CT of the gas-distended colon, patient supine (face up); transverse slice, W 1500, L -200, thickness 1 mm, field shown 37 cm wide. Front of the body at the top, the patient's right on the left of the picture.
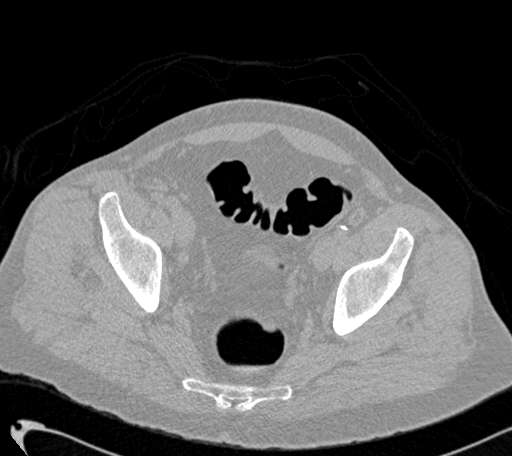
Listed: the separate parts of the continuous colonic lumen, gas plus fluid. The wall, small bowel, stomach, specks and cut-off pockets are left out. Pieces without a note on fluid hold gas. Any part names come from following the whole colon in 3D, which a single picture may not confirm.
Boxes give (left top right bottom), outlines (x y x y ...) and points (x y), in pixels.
Height: about 11 cm below the top of the iliac crests. 3 separate pieces of colon lumen.
1. Sigmoid colon, near the midline: outline (234 161 241 162 249 176 248 182 241 186 241 191 244 194 250 192 252 203 259 205 262 213 267 211 269 220 267 228 261 226 260 217 257 222 253 222 258 212 256 209 251 212 247 220 236 221 235 217 242 210 239 206 233 210 231 215 225 215 220 208 226 202 223 199 216 199 207 177 222 163); 2.3 cm wide.
2. Rectum near the sigmoid colon, near the midline: (217 320 283 371); 3.1 cm wide; about 5% fluid, up to 5 mm deep, fluid at (247 365 265 371).
3. Sigmoid colon, on the patient's left: outline (318 178 325 178 333 186 342 189 340 210 320 226 310 223 305 234 293 233 290 223 286 225 286 233 276 231 274 222 277 213 280 210 284 213 288 210 287 197 292 191 303 189 305 198 309 202 318 199 309 190 309 186); 2.0 cm wide.
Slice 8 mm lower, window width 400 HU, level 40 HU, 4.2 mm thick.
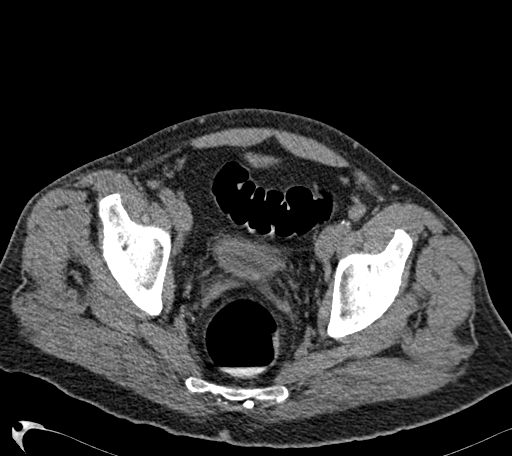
The open lumen of the colon shows in 2 places.
1. Rectum, near the midline: (207 304 272 375); 4.4 cm wide; fluid fills about 10%, near 160 HU, up to 9 mm deep, fluid at (220 363 266 375).
2. Sigmoid colon, across the midline: outline (230 166 245 171 246 176 233 185 239 192 247 183 252 183 253 188 248 195 251 201 258 189 263 191 263 202 268 199 268 193 278 193 281 196 278 205 284 204 284 209 289 212 292 206 287 198 288 192 302 188 310 193 313 201 329 204 328 216 323 216 322 220 317 217 304 231 293 230 287 234 278 233 273 221 268 223 269 229 265 232 251 226 248 218 237 222 232 213 221 206 213 189 219 175); 1.9 cm wide.
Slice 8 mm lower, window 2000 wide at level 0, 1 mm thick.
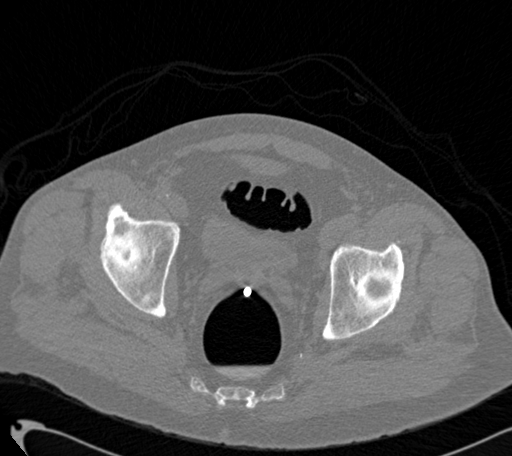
Colon lumen: 2 pieces.
1. Rectum, near the midline: (204 289 280 380); 5.5 cm wide; 15% of it is fluid, about 160 HU, up to 13 mm deep, fluid at (212 363 272 380).
2. Sigmoid colon, near the midline: outline (240 182 249 184 243 197 246 201 251 198 256 187 262 188 262 202 266 200 268 189 281 191 284 197 279 205 284 207 288 200 289 212 296 209 294 196 298 193 307 205 310 222 305 227 301 228 299 225 292 230 283 231 278 228 259 227 241 219 231 213 223 197 226 191 232 192); 2.0 cm wide.